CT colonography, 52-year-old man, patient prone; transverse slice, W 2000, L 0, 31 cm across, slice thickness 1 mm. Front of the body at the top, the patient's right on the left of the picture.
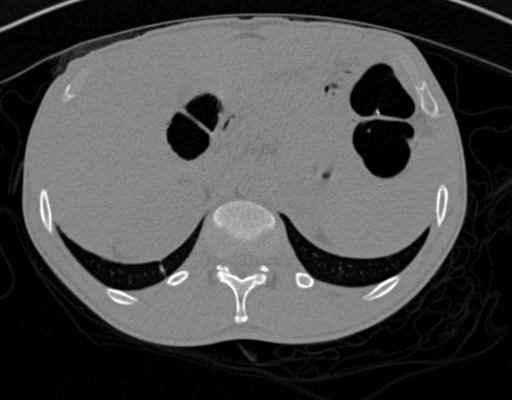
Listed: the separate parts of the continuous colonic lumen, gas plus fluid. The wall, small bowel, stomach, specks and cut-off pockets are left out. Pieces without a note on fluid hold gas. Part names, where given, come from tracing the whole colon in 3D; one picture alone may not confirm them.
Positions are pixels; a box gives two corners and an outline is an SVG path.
Level: about 13 cm above the iliac crests. 4 separate pieces of colon lumen.
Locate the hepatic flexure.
On the patient's right, x1=168 y1=113 x2=208 y2=158, 2.0 cm wide; near the midline, outline M204 95L213 96L216 100V108L218 110L216 113V122L211 130L187 109V105L191 101Z, 1.5 cm wide.
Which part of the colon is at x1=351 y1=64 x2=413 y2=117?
Transverse colon near the splenic flexure, 2.3 cm wide.
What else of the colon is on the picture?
Descending colon near the splenic flexure, on the patient's left, x1=353 y1=120 x2=413 y2=176, 2.9 cm wide.